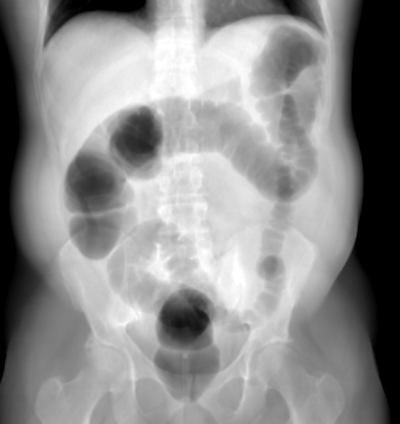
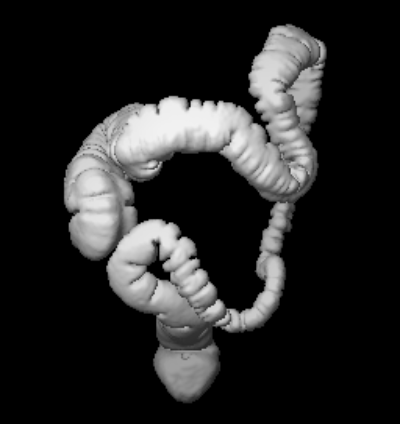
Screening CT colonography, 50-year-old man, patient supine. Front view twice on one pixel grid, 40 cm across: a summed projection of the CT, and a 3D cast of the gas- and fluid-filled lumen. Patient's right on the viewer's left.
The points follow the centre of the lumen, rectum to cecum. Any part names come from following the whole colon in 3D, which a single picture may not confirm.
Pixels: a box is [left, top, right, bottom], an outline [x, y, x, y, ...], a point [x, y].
Rectum: [177, 393] -> [179, 359] -> [182, 329] -> [182, 327].
Upper rectum or lowest sigmoid colon: [182, 327] -> [186, 319] -> [191, 306].
Sigmoid colon: [191, 306] -> [159, 297] -> [126, 282] -> [132, 249] -> [164, 236] -> [184, 270] -> [201, 302] -> [218, 317] -> [252, 319] -> [275, 289] -> [276, 270].
Junction of the sigmoid and descending colon: [276, 270] -> [268, 266] -> [275, 234] -> [280, 215].
Descending colon: [280, 215] -> [285, 186] -> [287, 148] -> [298, 116] -> [304, 76] -> [306, 66].
Left colic (splenic) flexure: [306, 66] -> [296, 48] -> [284, 59].
Transverse colon: [284, 59] -> [268, 81] -> [279, 113] -> [297, 145] -> [300, 181] -> [273, 183] -> [252, 157] -> [229, 127] -> [191, 127] -> [154, 136] -> [135, 157] -> [136, 139] -> [139, 133].
Hepatic flexure: [139, 133] -> [123, 137] -> [98, 161].
Ascending colon: [98, 161] -> [91, 180].
Cecum-ascending junction: [91, 180] -> [102, 194].
Cecum: [102, 194] -> [100, 228].
The colon measures 157 cm along its middle. Lumen volume: 1,820 mL gas, 100 mL fluid. The largest share of the fluid, 40 mL, is in the hepatic flexure. The lumen is widest in the cecum-ascending junction (4.7 cm). Above the top of the iliac crests, the splenic flexure rises 17 cm and the hepatic flexure 8 cm.